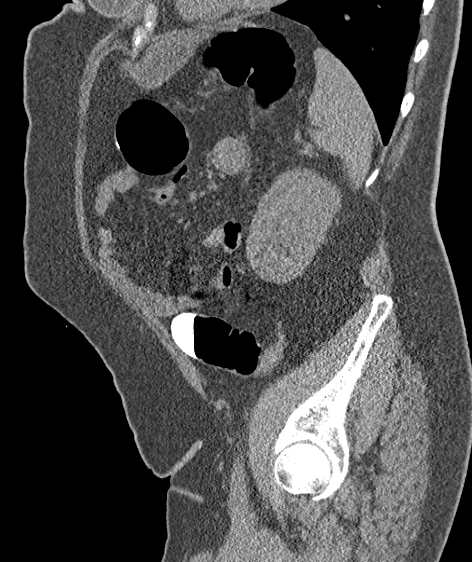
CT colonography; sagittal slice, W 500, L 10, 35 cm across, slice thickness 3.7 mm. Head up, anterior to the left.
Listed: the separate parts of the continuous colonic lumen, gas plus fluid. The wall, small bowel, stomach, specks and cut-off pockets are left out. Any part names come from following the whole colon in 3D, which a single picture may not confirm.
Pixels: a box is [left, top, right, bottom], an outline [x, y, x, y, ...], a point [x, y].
Patient prone: fluid settles along the anterior wall.
The plane lies 8 cm left of the midline. Colon lumen: 3 pieces.
1. Colon: [117, 102, 187, 173]; 4.5 cm wide; gas-filled, no fluid.
2. Colon: outline [179, 315, 218, 319, 229, 326, 226, 332, 228, 339, 235, 330, 238, 337, 244, 333, 251, 335, 258, 352, 253, 368, 243, 372, 237, 367, 211, 363, 202, 356, 194, 357, 183, 351, 171, 330, 173, 319]; 2.9 cm wide; 25% of it is fluid, tagged (930 HU), up to 20 mm deep, fluid at [171, 315, 197, 357].
3. Colon: [207, 29, 293, 100]; 2.9 cm wide; filled with gas.